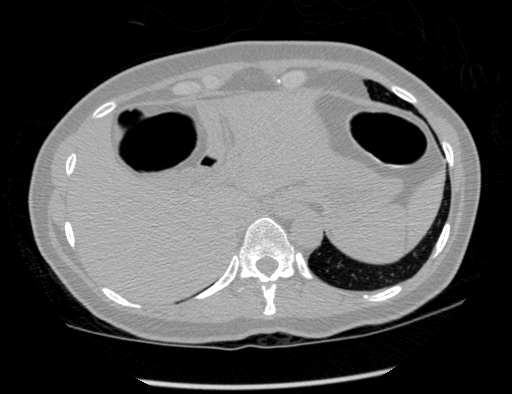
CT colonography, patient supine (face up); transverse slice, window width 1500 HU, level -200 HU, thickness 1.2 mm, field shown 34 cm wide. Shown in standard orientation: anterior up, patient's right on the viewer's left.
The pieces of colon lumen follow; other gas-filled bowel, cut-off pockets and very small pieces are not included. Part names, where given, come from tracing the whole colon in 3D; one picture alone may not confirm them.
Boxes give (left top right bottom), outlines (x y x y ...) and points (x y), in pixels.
Height: about 20 cm above the iliac crests. 2 separate pieces of colon lumen.
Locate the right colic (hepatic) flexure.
On the patient's right, (119 110 195 170), 3.5 cm wide, gas-filled, no fluid.
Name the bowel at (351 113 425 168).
Left colic (splenic) flexure, 3.1 cm wide, a little fluid, up to 4 mm deep, fluid at (389 163 406 168).
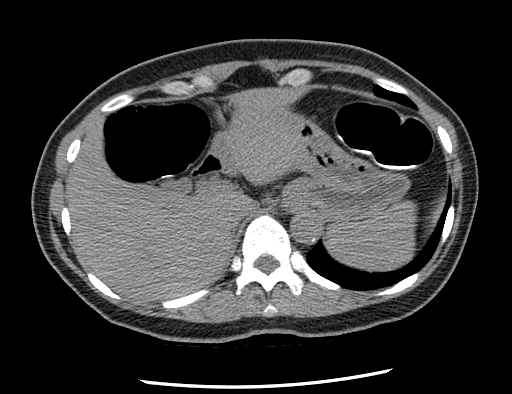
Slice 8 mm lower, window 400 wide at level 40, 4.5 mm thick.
2 separate pieces of colon lumen.
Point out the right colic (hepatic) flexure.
On the patient's right, (106 105 207 179), 4.5 cm wide, gas only.
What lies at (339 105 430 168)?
Left colic (splenic) flexure, 2.9 cm wide, 5% of it is fluid, tagged bright, near 410 HU, up to 4 mm deep, fluid at (380 163 417 168).
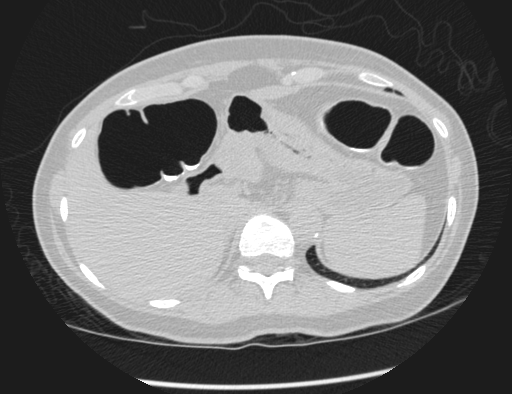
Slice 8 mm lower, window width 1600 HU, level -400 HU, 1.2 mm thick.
The open lumen of the colon shows in 3 places.
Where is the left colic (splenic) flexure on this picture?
Left colic (splenic) flexure running into the transverse colon, on the patient's left, (325 101 390 147), 3.0 cm wide, gas, with bright residue at its wall; on the patient's left, (382 116 433 169), 2.9 cm wide, a little fluid, up to 3 mm deep, fluid at (405 165 418 169).
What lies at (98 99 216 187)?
Right colic (hepatic) flexure running into the ascending colon, 4.3 cm wide, a little fluid, contrast-tagged, about 890 HU, up to 4 mm deep, fluid at (185 164 196 169).